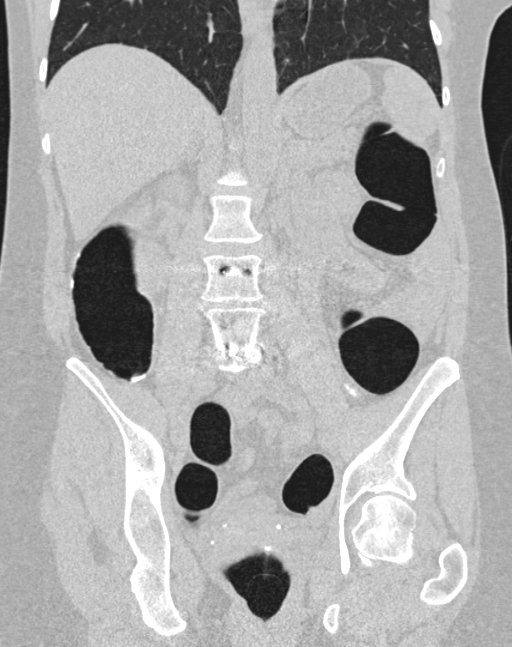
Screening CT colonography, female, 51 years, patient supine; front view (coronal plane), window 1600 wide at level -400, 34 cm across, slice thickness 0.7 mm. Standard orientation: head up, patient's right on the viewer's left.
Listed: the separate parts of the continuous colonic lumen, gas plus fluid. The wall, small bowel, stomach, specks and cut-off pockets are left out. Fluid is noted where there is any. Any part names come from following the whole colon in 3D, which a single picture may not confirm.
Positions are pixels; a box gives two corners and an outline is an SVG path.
The open lumen of the colon shows in 8 places.
Colonic loop, on the patient's right, at x1=73 y1=226 x2=152 y2=378: 4.7 cm wide, gas-filled; some tagged residue lies along the wall. Colonic loop, on the patient's right, at x1=176 y1=464 x2=216 y2=509: 2.8 cm wide. Colonic loop, on the patient's right, at x1=191 y1=403 x2=230 y2=464: 2.6 cm wide. Rectum, near the midline, at x1=226 y1=557 x2=288 y2=617: 3.0 cm wide. Colonic loop, on the patient's left, at x1=283 y1=454 x2=332 y2=513: 2.6 cm wide. Colonic loop, on the patient's left, at x1=339 y1=318 x2=418 y2=393: 4.6 cm wide. Colonic loop, on the patient's left, at x1=343 y1=312 x2=360 y2=326: 0.7 cm wide. Colonic loop, on the patient's left, at x1=354 y1=123 x2=435 y2=254: 4.2 cm wide.